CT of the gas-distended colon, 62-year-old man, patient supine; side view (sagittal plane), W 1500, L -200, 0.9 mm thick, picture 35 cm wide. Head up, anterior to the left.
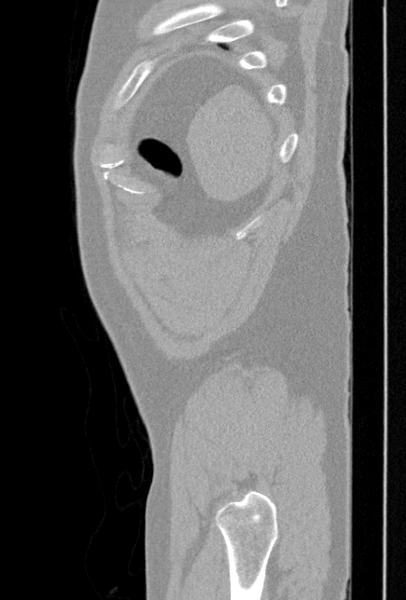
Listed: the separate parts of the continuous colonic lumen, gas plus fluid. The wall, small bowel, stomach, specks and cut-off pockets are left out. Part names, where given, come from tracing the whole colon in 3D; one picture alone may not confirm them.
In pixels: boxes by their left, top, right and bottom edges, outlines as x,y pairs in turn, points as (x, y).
The plane lies 16 cm left of the midline. The open lumen of the colon shows in one place.
1. Descending colon: outline (148,139,163,143,178,158,180,164,180,172,178,175,168,170,156,168,140,153,140,144,144,140); 2.0 cm wide; filled with gas.